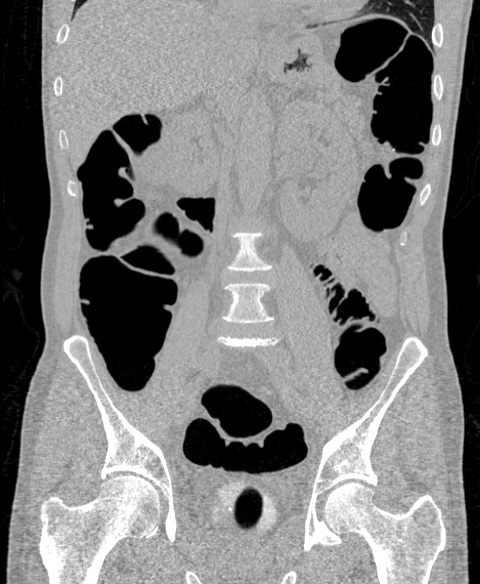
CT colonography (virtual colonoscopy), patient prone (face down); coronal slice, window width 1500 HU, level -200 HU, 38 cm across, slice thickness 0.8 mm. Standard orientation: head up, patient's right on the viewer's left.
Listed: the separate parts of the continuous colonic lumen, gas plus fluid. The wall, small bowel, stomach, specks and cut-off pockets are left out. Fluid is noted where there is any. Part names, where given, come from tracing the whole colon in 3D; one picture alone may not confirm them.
Pixels: a box is [left, top, right, bottom], an outline [x, y, x, y, ...], a point [x, y].
The open lumen of the colon shows in 12 places.
1. Ascending colon near the right colic (hepatic) flexure, on the patient's right: outline [107, 130, 129, 162, 128, 166, 117, 169, 117, 175, 132, 189, 131, 196, 116, 197, 112, 202, 118, 208, 135, 199, 142, 203, 144, 210, 130, 231, 113, 239, 102, 250, 93, 247, 87, 237, 86, 230, 93, 230, 94, 225, 87, 223, 90, 218, 84, 214, 83, 183, 77, 172, 99, 135]; 2.9 cm wide.
2. Ascending colon near the cecum, on the patient's right: [80, 256, 176, 390]; 6.0 cm wide.
3. Right colic (hepatic) flexure, on the patient's right: outline [134, 115, 139, 115, 145, 125, 149, 124, 146, 115, 154, 116, 160, 123, 158, 138, 147, 144, 146, 147, 139, 152, 134, 151, 113, 126, 125, 116]; 2.0 cm wide.
4. Ascending colon, on the patient's right: outline [144, 246, 151, 247, 160, 253, 173, 268, 173, 272, 171, 274, 167, 274, 152, 271, 151, 269, 133, 265, 122, 257, 139, 247]; 1.7 cm wide.
5. Transverse colon, on the patient's right: outline [166, 213, 170, 214, 175, 219, 179, 236, 183, 232, 187, 231, 196, 235, 201, 240, 201, 250, 198, 253, 192, 255, 184, 253, 175, 240, 158, 232, 156, 222, 161, 215]; 1.6 cm wide.
6. Sigmoid colon, across the midline: outline [197, 419, 206, 420, 213, 426, 225, 447, 236, 442, 244, 447, 256, 444, 263, 448, 269, 434, 284, 430, 290, 423, 297, 424, 303, 434, 306, 454, 300, 461, 286, 467, 259, 472, 225, 469, 210, 462, 196, 463, 186, 457, 183, 446, 188, 426]; 2.9 cm wide.
7. Rectosigmoid region, near the midline: [202, 386, 271, 436]; 3.3 cm wide.
8. Rectum, near the midline: [236, 490, 261, 527]; 1.9 cm wide; gas, with bright residue at its wall.
9. Left colic (splenic) flexure, on the patient's left: outline [380, 18, 392, 20, 406, 31, 402, 42, 397, 50, 363, 78, 356, 81, 346, 79, 335, 66, 341, 35, 349, 28]; 3.6 cm wide.
10. Sigmoid-descending junction, on the patient's left: [335, 326, 385, 388]; 2.7 cm wide.
11. Descending colon, on the patient's left: [358, 158, 421, 231]; 3.8 cm wide.
12. Descending colon near the left colic (splenic) flexure, on the patient's left: [371, 36, 432, 153]; 4.3 cm wide; gas-filled; some tagged residue lies along the wall.